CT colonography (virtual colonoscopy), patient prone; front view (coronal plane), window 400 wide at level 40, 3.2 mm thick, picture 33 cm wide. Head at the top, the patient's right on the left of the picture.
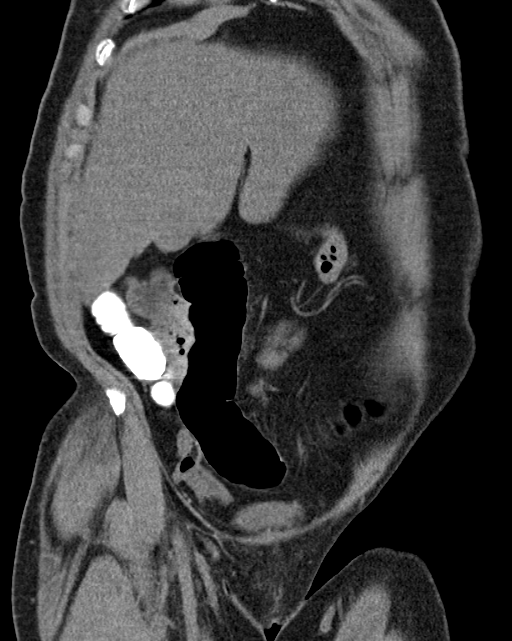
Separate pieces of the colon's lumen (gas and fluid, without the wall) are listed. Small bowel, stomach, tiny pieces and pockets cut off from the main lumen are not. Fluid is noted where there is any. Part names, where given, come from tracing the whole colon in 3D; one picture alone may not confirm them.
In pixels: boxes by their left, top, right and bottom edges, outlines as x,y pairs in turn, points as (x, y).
The open lumen of the colon shows in 3 places.
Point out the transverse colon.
Near the midline, outline (217,242,233,247,236,258,228,263,241,266,240,278,245,282,234,388,223,401,236,407,282,465,279,478,270,484,253,485,221,473,185,423,177,404,189,375,190,354,198,334,191,314,193,302,186,298,180,283,184,274,178,275,175,267,186,252), 3.5 cm wide.
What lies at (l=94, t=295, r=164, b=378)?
Cecum near the ascending colon, 2.2 cm wide, fluid-filled, almost no gas, tagged (1820 HU).
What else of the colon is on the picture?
Cecum, on the patient's right, (l=153, t=385, r=171, b=403), 1.1 cm wide, fluid-filled, almost no gas, contrast-tagged, about 1080 HU.